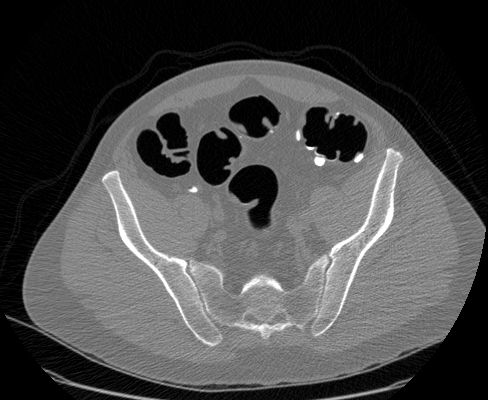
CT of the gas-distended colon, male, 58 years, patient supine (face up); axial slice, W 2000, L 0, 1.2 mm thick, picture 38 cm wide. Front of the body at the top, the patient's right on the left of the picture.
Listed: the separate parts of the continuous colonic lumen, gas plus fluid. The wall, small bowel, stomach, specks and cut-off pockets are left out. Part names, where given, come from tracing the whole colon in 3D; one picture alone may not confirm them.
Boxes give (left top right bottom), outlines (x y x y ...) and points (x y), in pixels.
The slice lies about 8 cm below the iliac crests. The open lumen of the colon shows in 4 places.
Sigmoid colon, on the patient's right, at outline (221 128 228 130 236 137 240 150 237 156 230 156 227 159 229 163 222 167 223 170 229 170 226 178 220 183 213 184 201 175 197 155 200 141 206 134 213 132 222 140 228 138): 2.5 cm wide, filled with gas. Sigmoid colon, near the midline, at outline (259 96 269 101 279 113 275 124 264 115 261 118 261 124 267 131 261 136 252 136 249 135 247 129 241 122 232 120 229 113 236 103 244 99): 2.1 cm wide, gas-filled, no fluid. Rectosigmoid region, near the midline, at outline (255 165 271 170 276 180 276 194 268 211 268 220 261 226 257 226 252 221 249 213 260 199 256 197 244 202 229 189 230 182 239 171): 2.5 cm wide, no fluid. Sigmoid colon near the descending colon, on the patient's left, at (303 108 366 165): 2.3 cm wide, about 10% fluid, contrast-tagged, about 1310 HU, up to 11 mm deep, fluid at (353 150 364 162) and (316 152 327 165).
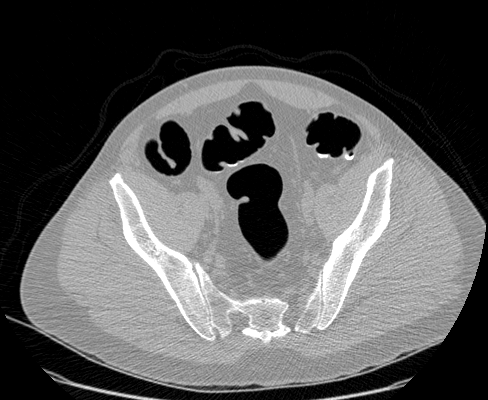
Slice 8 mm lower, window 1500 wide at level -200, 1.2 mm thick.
Colon lumen: 3 pieces.
Sigmoid colon, near the midline, at outline (249 102 259 103 270 114 273 133 270 136 263 134 262 145 242 159 237 159 234 165 220 160 217 164 221 169 206 168 202 159 203 147 205 141 214 138 213 132 216 127 224 126 236 142 239 142 240 138 249 140 247 134 231 124 227 118 232 114 239 116 239 106): 2.3 cm wide, filled with gas. Rectum near the sigmoid colon, near the midline, at (227 164 287 257): 3.3 cm wide, filled with gas. Sigmoid colon, on the patient's left, at (307 113 359 159): 2.8 cm wide, fluid fills about 10%, tagged (680 HU), up to 9 mm deep, fluid at (341 148 352 159) and (317 152 330 157).
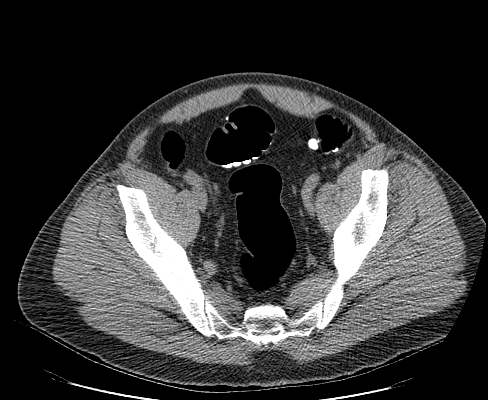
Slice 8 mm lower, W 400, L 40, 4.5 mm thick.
The open lumen of the colon shows in 3 places.
Sigmoid colon, near the midline, at outline (249 107 259 110 271 121 272 130 264 127 261 129 269 137 269 141 248 163 223 167 208 155 212 137 217 130 229 135 231 132 226 125 238 132 239 127 230 117 234 112): 2.6 cm wide, 5% of it is fluid, tagged bright, near 820 HU, fluid at (222 157 254 167). Rectum near the sigmoid colon, near the midline, at outline (260 165 272 168 279 176 278 203 288 220 293 243 286 263 277 270 275 278 256 284 244 267 244 258 255 261 256 255 242 239 239 227 237 199 245 192 232 189 230 183 239 171): 3.9 cm wide, no fluid. Sigmoid colon, on the patient's left, at (316 117 341 138): 1.2 cm wide, no fluid.